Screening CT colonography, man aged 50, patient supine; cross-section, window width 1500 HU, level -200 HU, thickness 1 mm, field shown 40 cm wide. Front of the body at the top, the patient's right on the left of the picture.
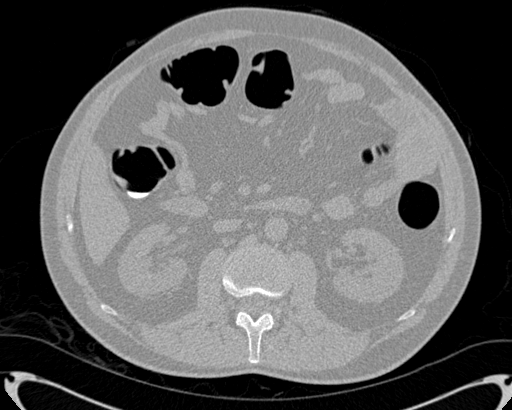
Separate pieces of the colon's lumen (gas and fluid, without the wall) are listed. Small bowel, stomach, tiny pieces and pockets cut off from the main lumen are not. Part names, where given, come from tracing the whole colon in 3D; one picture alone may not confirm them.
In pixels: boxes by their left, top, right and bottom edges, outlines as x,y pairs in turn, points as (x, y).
Level: about 10 cm above the iliac crests. The open lumen of the colon shows in 6 places.
1. Ascending colon, on the patient's right: outline (139,147,150,149,165,173,157,178,156,183,147,191,146,195,133,197,129,194,130,183,128,180,113,169,113,155,117,151,116,157,119,158,124,155,125,150,132,154); 2.8 cm wide; about 5% fluid, tagged bright, near 790 HU, up to 6 mm deep, fluid at (l=129, t=190, r=147, b=197).
2. Ascending colon near the hepatic flexure, on the patient's right: (l=158, t=148, r=174, b=168); 0.7 cm wide; filled with gas.
3. Transverse colon near the hepatic flexure, on the patient's right: (l=161, t=46, r=237, b=105); 3.5 cm wide; gas-filled, no fluid.
4. Transverse colon, near the midline: (l=246, t=50, r=292, b=107); 2.6 cm wide; filled with gas.
5. Sigmoid colon, on the patient's left: (l=363, t=151, r=372, b=162); 0.6 cm wide; no fluid.
6. Descending colon, on the patient's left: (l=399, t=182, r=438, b=228); 3.0 cm wide; filled with gas.
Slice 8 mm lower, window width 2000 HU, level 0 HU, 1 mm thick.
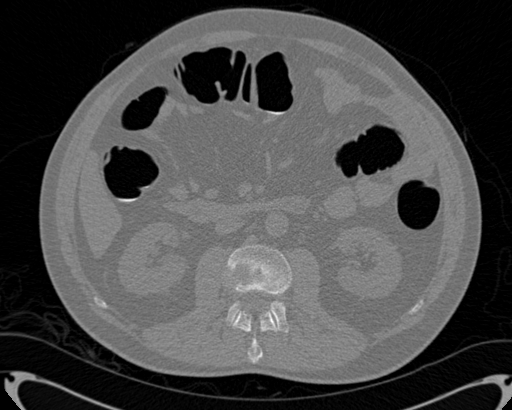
Colon lumen: 6 pieces.
1. Ascending colon, on the patient's right: (l=104, t=147, r=157, b=197); 3.1 cm wide; gas, with bright residue at its wall.
2. Transverse colon near the hepatic flexure, on the patient's right: (l=179, t=48, r=245, b=102); 2.6 cm wide; filled with gas.
3. Transverse colon, near the midline: (l=243, t=65, r=250, b=101); 0.6 cm wide; filled with gas.
4. Transverse colon, near the midline: (l=256, t=52, r=292, b=110); 2.6 cm wide; gas, with bright residue at its wall.
5. Sigmoid colon, on the patient's left: outline (375,126,393,130,403,145,401,156,390,166,387,165,382,169,378,167,371,173,365,173,358,163,355,174,346,175,337,162,338,152,344,145,357,142,360,135,365,136,367,131); 3.1 cm wide; gas-filled, no fluid.
6. Descending colon, on the patient's left: (l=398, t=181, r=438, b=228); 3.1 cm wide; no fluid.
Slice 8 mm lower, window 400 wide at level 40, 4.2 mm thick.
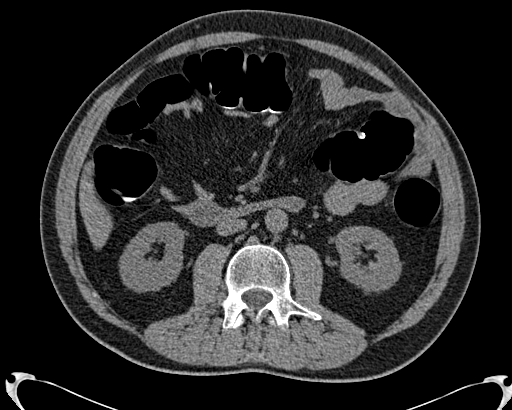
The open lumen of the colon shows in 6 places.
1. Ascending colon, on the patient's right: (l=95, t=146, r=155, b=195); 3.1 cm wide; gas only.
2. Ascending colon, on the patient's right: (l=97, t=182, r=120, b=202); 0.6 cm wide; no fluid.
3. Transverse colon, near the midline: outline (230,49,239,50,242,56,240,75,244,85,251,56,263,66,271,54,279,55,283,60,282,80,290,94,288,104,273,109,269,102,261,109,250,109,245,105,242,93,236,104,222,104,217,100,222,90,219,88,214,92,211,80,201,87,188,75,185,63,189,58,198,57,202,69,206,54,213,51,227,53); 2.9 cm wide; gas, with bright residue at its wall.
4. Sigmoid colon, on the patient's left: (l=317, t=146, r=328, b=165); 0.8 cm wide; gas-filled, no fluid.
5. Sigmoid colon, on the patient's left: (l=332, t=113, r=411, b=180); 3.3 cm wide; no fluid.
6. Descending colon, on the patient's left: (l=396, t=180, r=438, b=214); 2.6 cm wide; gas-filled, no fluid.